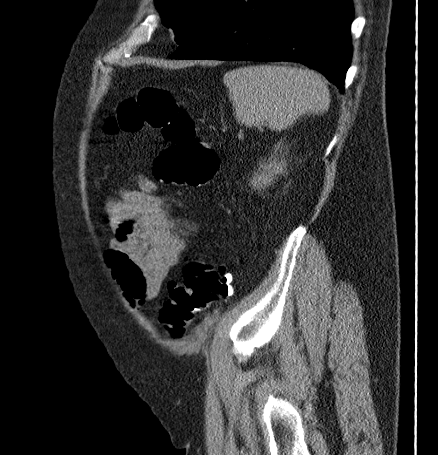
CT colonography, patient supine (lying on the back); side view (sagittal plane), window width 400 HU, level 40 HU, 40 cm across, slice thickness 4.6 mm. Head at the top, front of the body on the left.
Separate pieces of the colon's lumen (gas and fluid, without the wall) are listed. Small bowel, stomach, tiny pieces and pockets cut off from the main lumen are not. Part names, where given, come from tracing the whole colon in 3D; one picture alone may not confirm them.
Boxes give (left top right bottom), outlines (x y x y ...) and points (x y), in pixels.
The plane lies 12 cm left of the midline. Colon lumen: 6 pieces.
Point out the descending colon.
(155 146 218 184), 3.0 cm wide, gas only; (164 115 194 142), 2.1 cm wide, gas-filled, no fluid.
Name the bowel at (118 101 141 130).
Splenic flexure, 1.9 cm wide, no fluid.
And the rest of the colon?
Splenic flexure, (138 89 176 125), 2.6 cm wide, gas-filled, no fluid.
Sigmoid colon, outline (211 272 215 274 213 277 214 281 223 286 229 285 231 288 230 294 223 294 211 288 208 291 208 294 212 296 209 300 204 301 202 304 197 302 192 308 186 310 190 314 189 317 186 318 184 316 179 319 183 324 167 322 162 319 162 311 167 303 172 307 178 305 178 302 170 294 171 292 168 288 170 282 174 283 173 290 182 289 184 294 191 298 194 289 192 286 187 285 185 281 199 279 202 273), 1.5 cm wide, under 5% fluid, contrast-tagged, about 710 HU, up to 6 mm deep, fluid at (226 285 231 294).
Sigmoid colon, (190 267 200 274), 0.7 cm wide, gas-filled, no fluid.